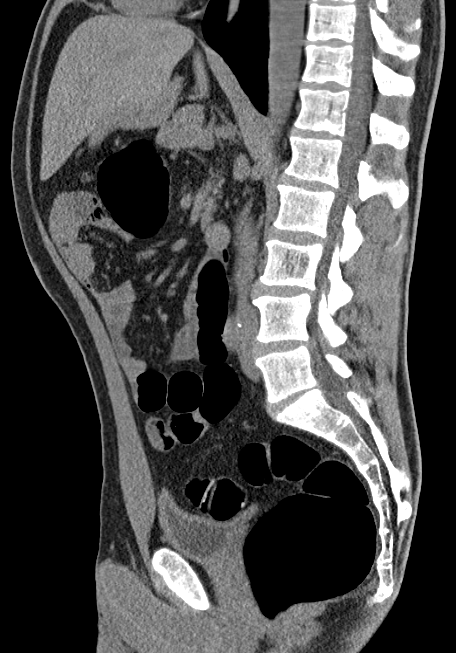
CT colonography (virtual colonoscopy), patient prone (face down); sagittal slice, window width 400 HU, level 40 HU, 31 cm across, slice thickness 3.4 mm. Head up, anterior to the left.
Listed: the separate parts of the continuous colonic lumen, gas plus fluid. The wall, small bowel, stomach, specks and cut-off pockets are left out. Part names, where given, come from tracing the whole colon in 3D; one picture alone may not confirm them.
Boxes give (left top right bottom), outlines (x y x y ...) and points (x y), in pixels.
The plane lies in the midline. Colon lumen: 6 pieces.
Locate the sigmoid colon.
(191 482 205 502), 0.7 cm wide, gas only; (213 480 237 519), 1.5 cm wide, filled with gas; (240 445 263 483), 1.6 cm wide, filled with gas; (273 438 316 478), 2.2 cm wide, gas only.
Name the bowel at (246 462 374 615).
Rectum near the sigmoid colon, 6.9 cm wide, no fluid.
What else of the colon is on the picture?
Transverse colon, (98 150 167 231), 4.2 cm wide, gas-filled, no fluid.